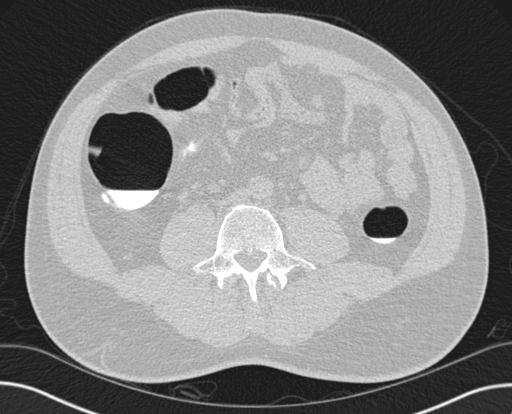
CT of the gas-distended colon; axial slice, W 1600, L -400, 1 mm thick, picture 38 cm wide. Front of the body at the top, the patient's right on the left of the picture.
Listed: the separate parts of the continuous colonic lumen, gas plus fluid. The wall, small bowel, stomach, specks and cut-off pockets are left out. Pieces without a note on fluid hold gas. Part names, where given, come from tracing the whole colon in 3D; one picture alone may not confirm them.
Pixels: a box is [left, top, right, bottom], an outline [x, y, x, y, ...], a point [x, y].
The fluid lies against the posterior wall of the bowel, so the patient is supine.
The slice lies about 1 cm above the top of the iliac crests. 3 separate pieces of colon lumen.
| Part | Side | Place | Width | Content |
| --- | --- | --- | --- | --- |
| ascending colon | on the patient's right | [89, 112, 171, 209] | 5.2 cm | fluid fills about 10%, tagged (960 HU), up to 17 mm deep, fluid at [105, 187, 157, 209] |
| transverse colon | on the patient's right | [154, 68, 213, 109] | 2.8 cm | gas |
| descending colon | on the patient's left | [364, 207, 406, 243] | 2.5 cm | about 10% fluid, tagged (670 HU), up to 5 mm deep, fluid at [372, 237, 395, 243] |